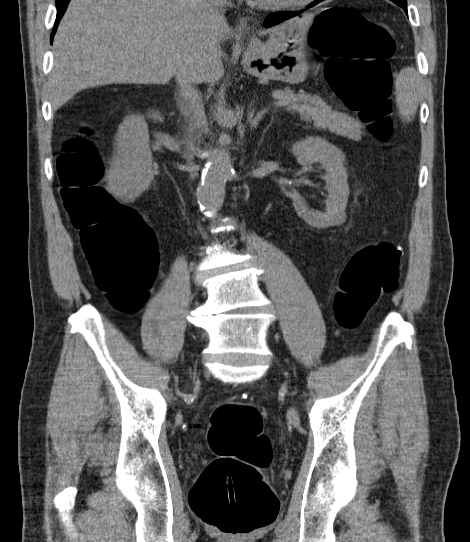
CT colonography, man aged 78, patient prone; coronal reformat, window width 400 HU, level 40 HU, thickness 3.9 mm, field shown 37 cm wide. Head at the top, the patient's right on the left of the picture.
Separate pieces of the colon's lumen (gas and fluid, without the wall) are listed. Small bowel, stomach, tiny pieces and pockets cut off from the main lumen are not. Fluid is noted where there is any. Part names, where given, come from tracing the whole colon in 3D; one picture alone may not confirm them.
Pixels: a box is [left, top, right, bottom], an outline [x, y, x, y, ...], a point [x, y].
10 separate pieces of colon lumen.
Loop of colon, on the patient's right, at [58, 154, 100, 184]: 2.3 cm wide. Loop of colon, on the patient's right, at outline [95, 187, 119, 207, 132, 212, 154, 239, 154, 273, 149, 284, 137, 291, 145, 295, 133, 307, 119, 305, 111, 296, 128, 291, 101, 288, 82, 242, 82, 231, 106, 219, 77, 226, 62, 194, 63, 189]: 5.2 cm wide. Loop of colon, on the patient's right, at [68, 142, 91, 151]: 0.7 cm wide. Rectum, across the midline, at outline [222, 459, 239, 462, 259, 474, 260, 482, 278, 502, 272, 521, 247, 531, 225, 531, 195, 511, 190, 503, 191, 491, 208, 467] (without the non-lumen island at outline [228, 469, 234, 476, 237, 498, 237, 511, 236, 518, 234, 520, 232, 519, 229, 513, 225, 494, 225, 486, 223, 481, 224, 474]): 3.1 cm wide. Loop of colon, near the midline, at [209, 406, 270, 464]: 3.3 cm wide. Loop of colon, on the patient's left, at [310, 10, 394, 56]: 3.5 cm wide. Loop of colon, on the patient's left, at [325, 59, 390, 109]: 3.5 cm wide. Loop of colon, on the patient's left, at outline [369, 247, 387, 248, 394, 253, 394, 284, 387, 290, 380, 285, 375, 298, 356, 319, 345, 323, 335, 307, 337, 296, 341, 293, 351, 298, 356, 297, 343, 289, 340, 281, 351, 259]: 3.1 cm wide. Loop of colon, on the patient's left, at outline [384, 102, 387, 103, 387, 113, 377, 116, 370, 120, 364, 118, 362, 114, 364, 111, 377, 107]: 0.8 cm wide. Loop of colon, on the patient's left, at [373, 121, 386, 130]: 0.6 cm wide.